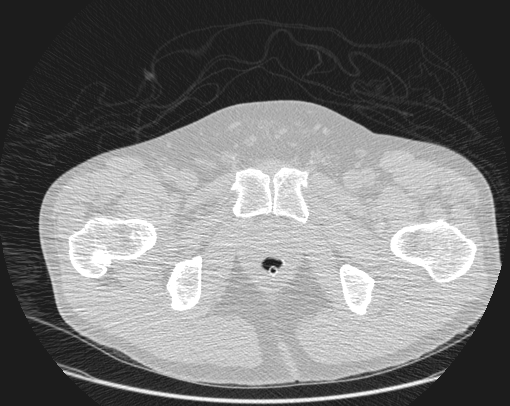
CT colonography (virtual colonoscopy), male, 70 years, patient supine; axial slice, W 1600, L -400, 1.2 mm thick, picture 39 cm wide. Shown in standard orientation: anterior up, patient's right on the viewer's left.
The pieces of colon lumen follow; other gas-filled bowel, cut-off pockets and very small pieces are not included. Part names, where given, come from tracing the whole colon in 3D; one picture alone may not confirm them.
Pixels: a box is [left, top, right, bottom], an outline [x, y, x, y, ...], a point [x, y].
Height: about 19 cm below the top of the iliac crests. One piece of colon lumen.
1. Rectum, near the midline: [263, 259, 281, 269]; 0.5 cm wide; gas only.